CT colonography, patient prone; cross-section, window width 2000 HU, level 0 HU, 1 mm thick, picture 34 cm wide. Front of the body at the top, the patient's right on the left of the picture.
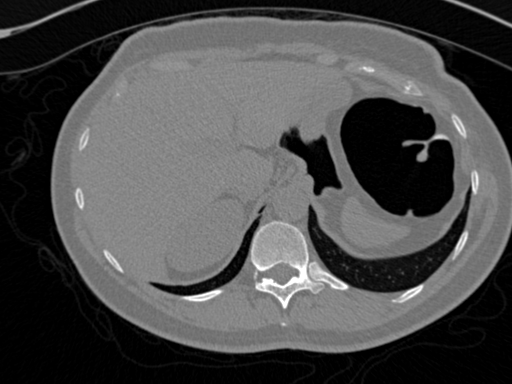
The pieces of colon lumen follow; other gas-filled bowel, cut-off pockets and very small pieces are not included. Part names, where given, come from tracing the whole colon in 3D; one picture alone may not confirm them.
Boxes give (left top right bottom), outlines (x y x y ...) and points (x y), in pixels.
Level: about 17 cm above the top of the iliac crests. One piece of colon lumen.
Splenic flexure running into the transverse colon, on the patient's left, at (341 98 453 215): 4.1 cm wide, a little fluid, tagged (520 HU), up to 4 mm deep, fluid at (435 135 445 140).
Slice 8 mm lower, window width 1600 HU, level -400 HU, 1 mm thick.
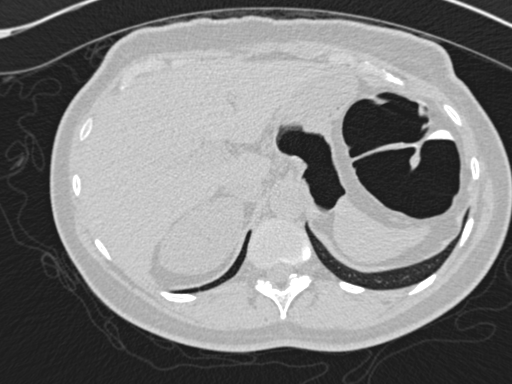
Colon lumen: 2 pieces.
Splenic flexure running into the transverse colon, on the patient's left, at (343 93 427 156): 3.1 cm wide, gas-filled, no fluid. Descending colon running into the splenic flexure, on the patient's left, at outline (441 130 450 134 459 161 458 188 443 212 411 216 385 205 360 181 353 163 379 152 413 148 408 159 409 170 413 171 421 161 424 143): 3.3 cm wide, under 5% fluid, tagged (690 HU), up to 7 mm deep, fluid at (429 130 452 140).
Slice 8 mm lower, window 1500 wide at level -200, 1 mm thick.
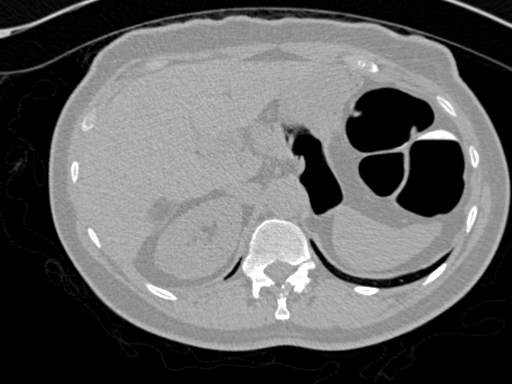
Colon lumen: 3 pieces.
Transverse colon near the splenic flexure, on the patient's left, at (346 88 433 151): 3.4 cm wide, no fluid. Splenic flexure, on the patient's left, at (359 153 403 195): 2.5 cm wide, gas only. Descending colon running into the splenic flexure, on the patient's left, at (397 130 463 216): 3.6 cm wide, 5% of it is fluid, contrast-tagged, about 610 HU, up to 8 mm deep, fluid at (421 130 456 141).